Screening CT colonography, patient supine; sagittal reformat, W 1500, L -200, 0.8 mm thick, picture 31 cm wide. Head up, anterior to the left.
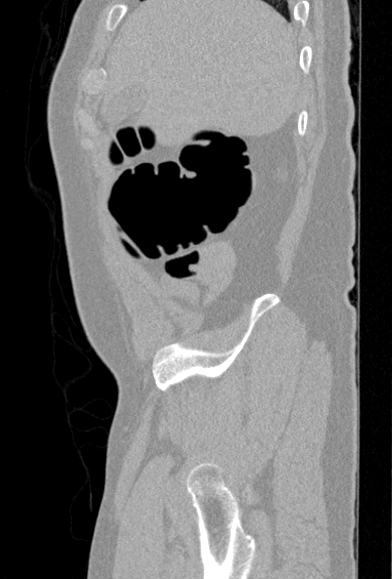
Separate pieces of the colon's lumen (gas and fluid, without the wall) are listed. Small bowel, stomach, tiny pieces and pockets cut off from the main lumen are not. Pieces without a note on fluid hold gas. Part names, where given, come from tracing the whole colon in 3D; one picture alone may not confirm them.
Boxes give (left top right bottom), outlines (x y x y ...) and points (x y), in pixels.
The plane lies 11 cm right of the midline. The open lumen of the colon shows in 5 places.
| Part | Place | Width |
| --- | --- | --- |
| ascending colon | outline (203 132 218 132 243 141 245 150 241 154 248 159 243 167 250 172 249 194 222 231 212 232 203 223 205 237 198 243 189 241 186 247 178 243 172 253 156 244 159 255 149 257 109 209 114 184 124 171 129 169 134 174 135 168 143 163 151 164 157 175 159 164 173 162 178 166 179 178 195 177 197 173 183 166 180 156 187 146 209 145 209 138 195 138) | 5.5 cm |
| transverse colon near the hepatic flexure | (110 142 122 163) | 0.9 cm |
| transverse colon near the hepatic flexure | (117 128 140 155) | 1.4 cm |
| cecum-ascending junction | (123 241 137 256) | 0.4 cm |
| hepatic flexure | (139 128 153 148) | 0.9 cm |